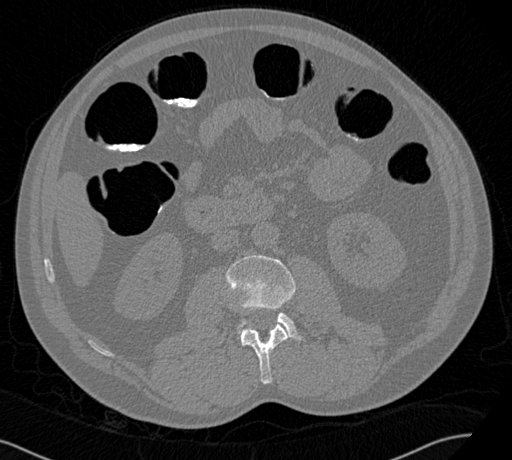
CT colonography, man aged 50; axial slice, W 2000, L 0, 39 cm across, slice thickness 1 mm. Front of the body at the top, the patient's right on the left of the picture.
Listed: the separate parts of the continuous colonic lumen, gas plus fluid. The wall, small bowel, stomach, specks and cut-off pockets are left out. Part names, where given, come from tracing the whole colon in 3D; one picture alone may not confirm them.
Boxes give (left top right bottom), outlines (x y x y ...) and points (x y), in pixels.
Position: supine (lying on the back), as the fluid layers on the posterior side.
The slice lies about 7 cm above the top of the iliac crests. Colon lumen: 8 pieces.
| Part | Side | Place | Width | Content |
| --- | --- | --- | --- | --- |
| transverse colon near the hepatic flexure | on the patient's right | (85 83 156 151) | 4.6 cm | 5% of it is fluid, contrast-tagged, about 1220 HU, up to 7 mm deep, fluid at (106 143 144 151) |
| ascending colon near the hepatic flexure | on the patient's right | outline (143 162 156 165 172 182 174 190 169 198 159 203 146 229 122 235 113 230 108 219 91 204 87 186 96 176 101 197 105 200 108 190 104 173 111 169 119 173) | 4.1 cm | no fluid |
| transverse colon | on the patient's right | (149 52 206 106) | 3.5 cm | 10% of it is fluid, tagged bright, near 1310 HU, up to 8 mm deep, fluid at (164 97 196 106) |
| ascending colon near the hepatic flexure | on the patient's right | (161 162 177 178) | 0.6 cm | no fluid |
| transverse colon | near the midline | (253 44 299 100) | 3.4 cm | gas only |
| transverse colon | on the patient's left | (303 61 313 84) | 0.6 cm | no fluid |
| transverse colon | on the patient's left | (336 90 391 137) | 3.2 cm | gas only |
| descending colon | on the patient's left | (388 143 429 183) | 2.4 cm | filled with gas |